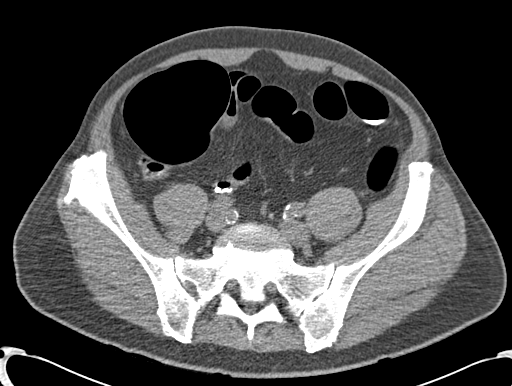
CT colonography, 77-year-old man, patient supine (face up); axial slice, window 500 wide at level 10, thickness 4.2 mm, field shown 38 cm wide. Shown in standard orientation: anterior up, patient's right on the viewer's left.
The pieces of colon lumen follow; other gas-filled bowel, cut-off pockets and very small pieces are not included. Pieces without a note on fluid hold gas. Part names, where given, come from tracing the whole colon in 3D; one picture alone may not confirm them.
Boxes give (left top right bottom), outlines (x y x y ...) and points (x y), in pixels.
Level: about 6 cm below the iliac crests. The open lumen of the colon shows in 5 places.
1. Colonic loop, on the patient's right: (125 61 229 162); 6.1 cm wide.
2. Colonic loop, near the midline: outline (266 87 277 88 291 97 295 106 288 115 290 118 298 113 308 117 311 123 311 134 307 139 294 139 282 128 280 123 270 116 256 111 254 100); 2.1 cm wide.
3. Colonic loop, on the patient's left: (314 83 345 118); 2.0 cm wide.
4. Colonic loop, on the patient's left: (346 83 386 118); 2.2 cm wide; gas-filled; some tagged residue lies along the wall.
5. Colonic loop, on the patient's left: (369 151 393 187); 1.5 cm wide.